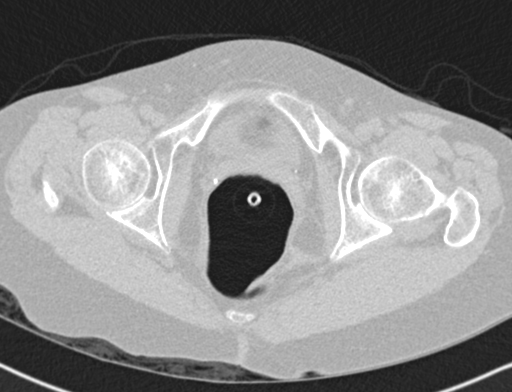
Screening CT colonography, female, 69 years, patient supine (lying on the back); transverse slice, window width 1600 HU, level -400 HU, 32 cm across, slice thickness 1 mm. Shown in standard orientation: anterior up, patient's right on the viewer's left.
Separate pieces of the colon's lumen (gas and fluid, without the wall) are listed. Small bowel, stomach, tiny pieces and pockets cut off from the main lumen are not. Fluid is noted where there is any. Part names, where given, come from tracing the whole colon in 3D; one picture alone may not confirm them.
Pixels: a box is [left, top, right, bottom], an outline [x, y, x, y, ...], a point [x, y].
The slice lies about 14 cm below the iliac crests. Colon lumen: one piece.
1. Rectum, near the midline: [208, 176, 292, 296]; 5.0 cm wide.